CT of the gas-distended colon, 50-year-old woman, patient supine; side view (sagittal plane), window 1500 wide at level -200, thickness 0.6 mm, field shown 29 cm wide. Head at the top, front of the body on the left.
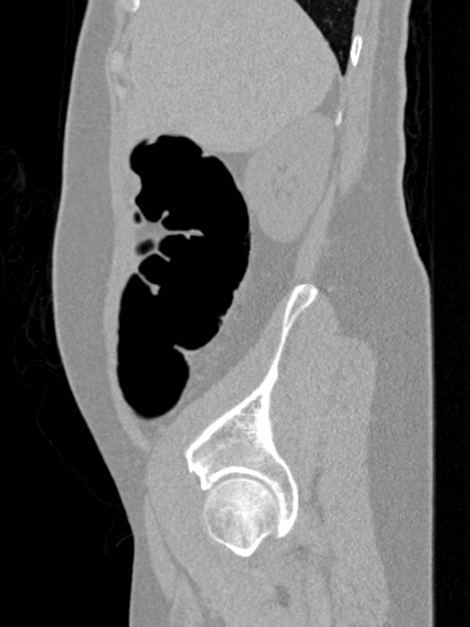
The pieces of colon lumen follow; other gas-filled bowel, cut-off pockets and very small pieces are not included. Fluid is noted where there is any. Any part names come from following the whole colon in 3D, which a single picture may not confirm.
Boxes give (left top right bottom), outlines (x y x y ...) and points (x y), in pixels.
The plane lies 8 cm right of the midline. One piece of colon lumen.
Colonic loop at outline (161 136 187 138 199 147 201 158 213 156 223 164 245 205 249 248 244 273 231 292 230 304 218 315 216 333 196 348 172 345 187 366 185 384 176 402 162 414 144 416 125 398 119 381 123 293 132 276 137 275 156 296 161 287 141 273 141 263 153 254 166 262 171 260 159 249 167 236 182 235 189 240 191 236 204 235 199 228 165 227 162 222 170 213 167 209 151 221 136 202 142 180 131 167 131 155 140 143 152 145): 4.4 cm wide.